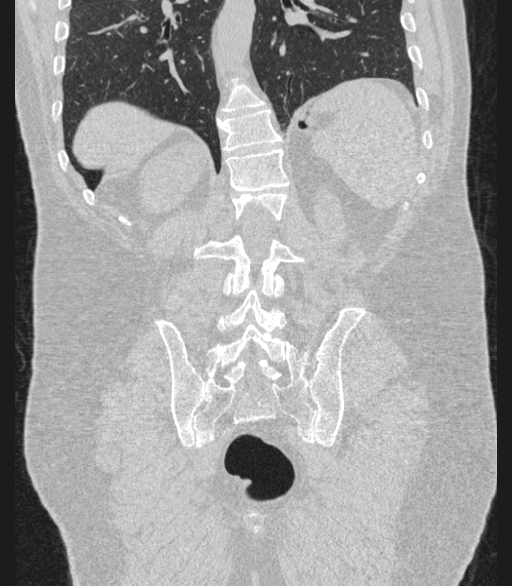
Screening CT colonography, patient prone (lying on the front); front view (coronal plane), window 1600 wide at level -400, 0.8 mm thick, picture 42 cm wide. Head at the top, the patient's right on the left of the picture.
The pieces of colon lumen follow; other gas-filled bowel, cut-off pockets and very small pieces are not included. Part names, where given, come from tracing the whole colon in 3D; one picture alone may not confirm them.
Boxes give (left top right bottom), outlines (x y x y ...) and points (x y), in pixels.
One piece of colon lumen.
Rectosigmoid region, near the midline, at (225 435 293 499): 3.4 cm wide, gas-filled, no fluid.